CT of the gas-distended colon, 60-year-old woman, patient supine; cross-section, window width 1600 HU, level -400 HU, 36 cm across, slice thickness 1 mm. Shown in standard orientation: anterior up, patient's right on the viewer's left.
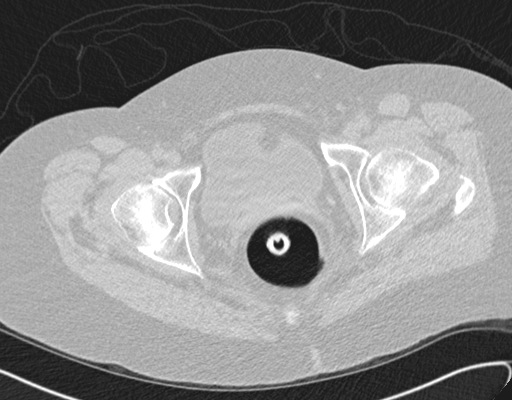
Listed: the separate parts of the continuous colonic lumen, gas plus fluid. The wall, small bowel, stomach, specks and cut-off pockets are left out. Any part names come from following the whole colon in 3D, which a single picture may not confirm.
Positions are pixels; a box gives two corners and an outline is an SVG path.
Level: about 15 cm below the iliac crests. Colon lumen: one piece.
1. Rectum: x1=247 y1=219 x2=320 y2=285 (without the non-lumen island at outline M278 229L284 231L286 234L287 233L291 240V245L288 251L283 256L279 257L271 254L265 247V241L268 236V233L270 231L273 232Z); 2.6 cm wide; gas-filled; some tagged residue lies along the wall.
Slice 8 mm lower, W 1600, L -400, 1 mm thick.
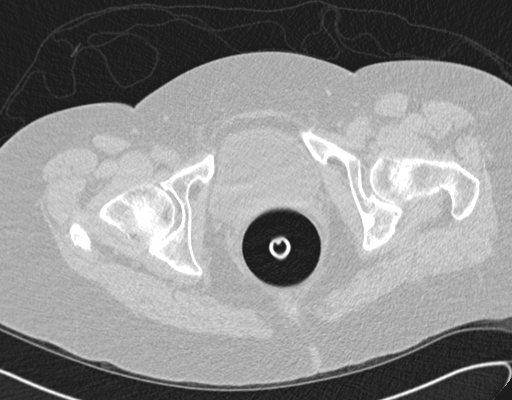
Colon lumen: one piece.
1. Rectum: x1=243 y1=211 x2=319 y2=285 (less an island that is not lumen, at outline M279 234L284 235L290 241L291 244V250L288 256L281 261L274 258L268 251L269 241L272 237Z); 2.1 cm wide; gas-filled, no fluid.
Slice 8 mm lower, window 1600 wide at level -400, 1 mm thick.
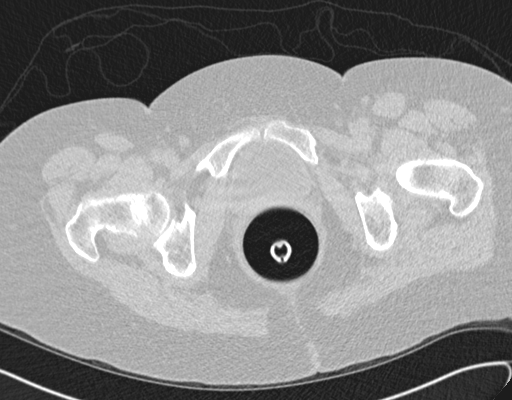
One piece of colon lumen.
1. Rectum: x1=243 y1=209 x2=317 y2=279 (less an island that is not lumen, at outline M279 238L286 239L292 247L291 256L287 262L283 264L277 263L269 254L270 245L273 241Z); 2.1 cm wide; gas-filled, no fluid.